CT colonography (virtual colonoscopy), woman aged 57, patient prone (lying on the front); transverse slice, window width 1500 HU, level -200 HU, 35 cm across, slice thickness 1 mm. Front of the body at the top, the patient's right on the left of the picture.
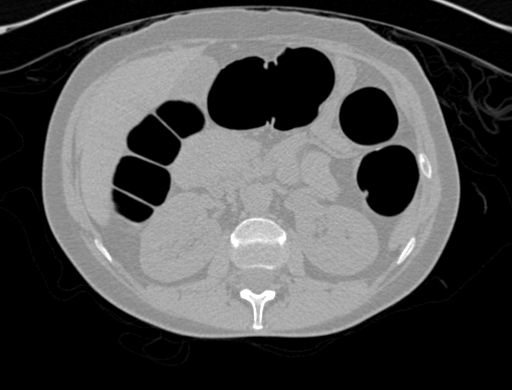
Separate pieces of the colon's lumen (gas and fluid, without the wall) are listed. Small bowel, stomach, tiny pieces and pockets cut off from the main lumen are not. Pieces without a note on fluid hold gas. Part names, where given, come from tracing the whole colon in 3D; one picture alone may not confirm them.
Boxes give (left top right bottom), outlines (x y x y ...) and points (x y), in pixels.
Level: about 10 cm above the top of the iliac crests. Colon lumen: 7 pieces.
1. Hepatic flexure, on the patient's right: outline (114 190 148 206 152 210 151 213 146 218 139 221 133 220 125 216 118 210 117 203 114 200); 1.3 cm wide.
2. Hepatic flexure, on the patient's right: (114 156 169 205); 2.4 cm wide.
3. Transverse colon running into the hepatic flexure, on the patient's right: outline (149 115 156 118 179 141 177 153 167 164 139 154 128 146 130 132); 2.5 cm wide.
4. Transverse colon near the hepatic flexure, on the patient's right: (157 101 203 137); 2.2 cm wide.
5. Transverse colon, across the midline: (208 48 333 129); 4.5 cm wide.
6. Transverse colon, on the patient's left: (340 88 397 144); 3.8 cm wide.
7. Descending colon, on the patient's left: (357 146 418 215); 3.7 cm wide.